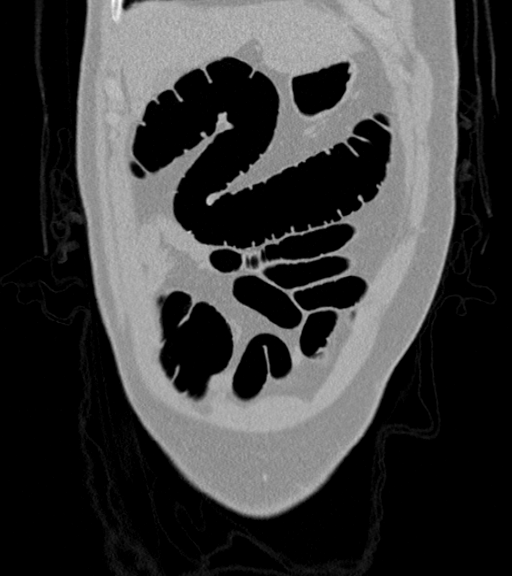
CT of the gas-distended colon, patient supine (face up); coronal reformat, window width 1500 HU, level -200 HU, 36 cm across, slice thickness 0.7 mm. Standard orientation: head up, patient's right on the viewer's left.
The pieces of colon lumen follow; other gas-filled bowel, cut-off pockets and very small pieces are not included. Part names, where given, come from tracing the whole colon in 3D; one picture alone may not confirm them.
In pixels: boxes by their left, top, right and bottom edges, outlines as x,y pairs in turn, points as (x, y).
2 separate pieces of colon lumen.
| Part | Side | Place | Width | Content |
| --- | --- | --- | --- | --- |
| transverse colon running into the right colic (hepatic) flexure | across the midline | outline (227,57,247,64,249,78,258,71,270,80,277,113,265,150,224,189,207,194,207,206,226,193,265,184,321,152,330,155,341,143,358,158,348,139,369,143,354,132,368,120,389,133,384,176,374,196,365,201,358,193,360,206,344,215,337,208,338,220,308,223,299,231,291,224,290,231,279,237,272,232,258,245,253,239,245,247,225,239,203,243,184,228,174,212,179,184,219,133,234,125,226,111,219,112,210,135,200,131,195,145,153,171,134,154,137,129,146,125,151,101,159,105,159,95,172,91,182,102,178,80,199,69,211,84,207,66) | 4.1 cm | filled with gas |
| cecum | on the patient's right | (l=160, t=292, r=232, b=396) | 4.0 cm | filled with gas |